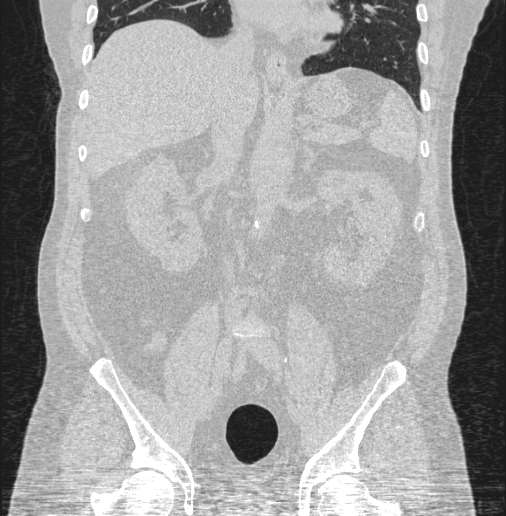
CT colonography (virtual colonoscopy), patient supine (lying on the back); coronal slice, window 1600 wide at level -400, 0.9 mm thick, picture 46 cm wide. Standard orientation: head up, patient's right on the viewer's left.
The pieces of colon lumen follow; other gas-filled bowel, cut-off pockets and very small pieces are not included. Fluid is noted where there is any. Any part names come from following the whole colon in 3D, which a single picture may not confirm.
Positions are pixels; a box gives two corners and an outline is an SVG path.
The open lumen of the colon shows in one place.
1. Upper rectum or lowest sigmoid colon, near the midline: x1=226 y1=405 x2=277 y2=463; 4.5 cm wide.